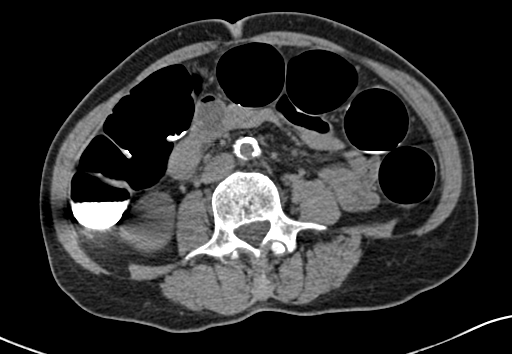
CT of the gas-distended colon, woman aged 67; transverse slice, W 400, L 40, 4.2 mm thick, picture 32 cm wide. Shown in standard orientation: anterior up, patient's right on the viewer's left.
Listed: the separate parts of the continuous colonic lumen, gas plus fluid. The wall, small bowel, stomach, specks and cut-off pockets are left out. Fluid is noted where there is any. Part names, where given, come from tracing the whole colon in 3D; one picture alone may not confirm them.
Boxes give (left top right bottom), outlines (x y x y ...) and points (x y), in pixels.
Position: supine (face up), as the fluid layers on the posterior side.
Height: about 2 cm above the top of the iliac crests. Colon lumen: 6 pieces.
Hepatic flexure running into the ascending colon, on the patient's right, at outline (77 175 87 176 102 186 122 191 126 195 119 218 110 225 100 227 98 234 95 234 91 227 81 223 76 216 78 199 73 197 72 189 73 179): 2.6 cm wide, about 60% fluid, contrast-tagged, about 2500 HU, up to 22 mm deep, fluid at (76 199 124 234). Transverse colon running into the hepatic flexure, on the patient's right, at outline (173 66 181 66 188 76 191 89 184 90 182 95 191 100 192 113 186 128 163 138 171 147 162 172 153 183 135 188 124 176 84 164 82 156 97 137 109 141 127 160 133 158 129 149 106 132 105 123 123 98 133 96 133 89 153 74): 3.5 cm wide, gas, with bright residue at its wall. Transverse colon, near the midline, at (218 44 283 104): 3.7 cm wide. Transverse colon, on the patient's left, at (287 51 355 112): 3.8 cm wide. Transverse colon, on the patient's left, at (345 90 406 154): 3.6 cm wide, under 5% fluid, tagged (270 HU), up to 4 mm deep, fluid at (364 149 383 154). Descending colon, on the patient's left, at (380 148 433 201): 3.3 cm wide.